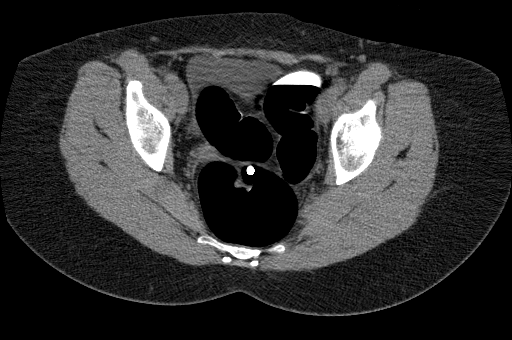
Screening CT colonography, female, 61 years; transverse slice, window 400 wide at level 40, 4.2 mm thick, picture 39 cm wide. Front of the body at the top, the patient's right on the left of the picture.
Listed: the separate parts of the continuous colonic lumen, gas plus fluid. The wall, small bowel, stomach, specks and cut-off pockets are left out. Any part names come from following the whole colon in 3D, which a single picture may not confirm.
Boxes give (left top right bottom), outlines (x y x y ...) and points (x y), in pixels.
The fluid lies against the front wall of the bowel, so the patient is prone (lying on the front).
The slice lies about 11 cm below the iliac crests. 3 separate pieces of colon lumen.
1. Sigmoid colon, near the midline: outline (210 89 220 90 232 103 239 115 235 121 237 125 250 118 263 126 270 140 265 157 236 157 222 151 209 139 200 123 198 109 203 94); 2.9 cm wide; filled with gas.
2. Rectum near the sigmoid colon, across the midline: (199 164 295 244); 4.2 cm wide; gas-filled; some tagged residue lies along the wall.
3. Sigmoid colon, on the patient's left: outline (295 73 314 75 318 86 311 99 302 101 302 108 285 108 293 115 306 116 311 123 307 129 315 136 313 161 300 178 292 180 282 168 277 153 285 134 268 115 266 99 276 81); 2.9 cm wide; 15% of it is fluid, tagged bright, near 1110 HU, up to 12 mm deep, fluid at (273 73 318 87).